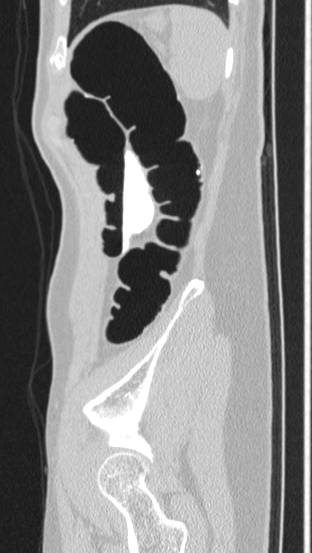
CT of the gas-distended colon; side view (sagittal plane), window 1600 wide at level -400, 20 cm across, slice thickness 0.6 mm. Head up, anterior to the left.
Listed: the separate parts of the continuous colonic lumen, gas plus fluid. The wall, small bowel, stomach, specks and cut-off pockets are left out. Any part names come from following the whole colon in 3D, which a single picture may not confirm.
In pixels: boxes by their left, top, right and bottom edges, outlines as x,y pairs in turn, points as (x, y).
Position: supine (lying on the back), as the fluid layers on the back side.
The plane lies 9 cm left of the midline. Colon lumen: 3 pieces.
Transverse colon at outline (72,92,103,104,123,133,122,151,130,151,137,160,152,201,151,222,132,233,126,249,117,255,104,251,103,238,104,229,117,229,107,222,106,210,106,202,114,202,116,193,103,190,97,177,100,165,89,162,68,135,65,106): 2.9 cm wide, about 30% fluid, contrast-tagged, about 1590 HU, up to 21 mm deep, fluid at (l=121, t=151, r=153, b=250). Descending colon running into the left colic (splenic) flexure at outline (106,22,123,24,142,37,170,79,183,111,183,131,176,141,189,143,196,157,194,172,200,183,184,245,167,243,158,236,162,220,181,219,162,211,161,206,171,200,155,199,155,188,148,175,159,165,146,167,134,150,130,134,136,125,127,128,116,117,107,101,111,98,109,94,102,98,94,95,72,76,76,47,92,29): 4.4 cm wide, filled with gas. Descending colon near the sigmoid colon at outline (147,243,178,253,172,272,158,271,158,276,167,280,169,293,137,336,121,342,110,341,107,329,114,319,111,311,113,307,121,308,115,300,115,293,119,288,131,290,118,273,120,261,134,248,144,250): 2.4 cm wide, gas only.